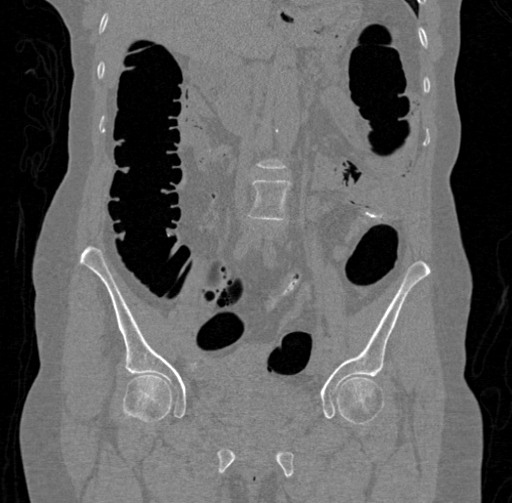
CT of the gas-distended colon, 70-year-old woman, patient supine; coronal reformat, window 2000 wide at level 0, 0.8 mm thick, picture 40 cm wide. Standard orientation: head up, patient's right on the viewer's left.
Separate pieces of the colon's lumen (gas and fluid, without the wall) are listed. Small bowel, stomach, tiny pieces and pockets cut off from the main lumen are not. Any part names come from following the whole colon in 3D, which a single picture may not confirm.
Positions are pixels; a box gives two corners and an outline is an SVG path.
The open lumen of the colon shows in 6 places.
1. Colon, on the patient's right: x1=108 y1=41 x2=190 y2=297; 4.3 cm wide; gas-filled, no fluid.
2. Colon, on the patient's right: x1=197 y1=312 x2=242 y2=349; 2.4 cm wide; no fluid.
3. Colon, on the patient's right: outline M236 282L239 283L241 289L236 299L234 298L229 299L227 301L226 300L225 302L228 303L227 304L225 303L221 306L219 305L217 301L222 297L221 294L224 289V291L228 295L230 292V287L233 286Z; 0.8 cm wide; no fluid.
4. Colon, near the midline: x1=268 y1=332 x2=311 y2=374; 2.3 cm wide; filled with gas.
5. Colon, on the patient's left: x1=346 y1=224 x2=397 y2=284; 3.1 cm wide; gas only.
6. Colon, on the patient's left: x1=349 y1=25 x2=408 y2=154; 4.2 cm wide; gas-filled, no fluid.